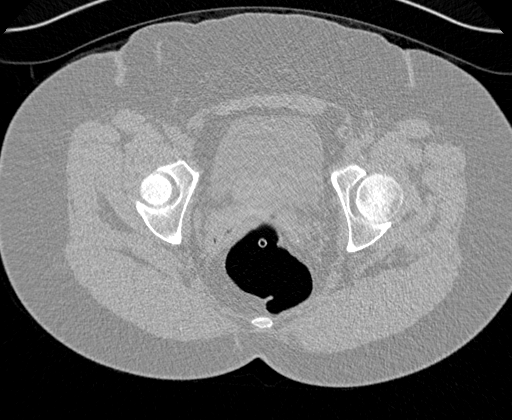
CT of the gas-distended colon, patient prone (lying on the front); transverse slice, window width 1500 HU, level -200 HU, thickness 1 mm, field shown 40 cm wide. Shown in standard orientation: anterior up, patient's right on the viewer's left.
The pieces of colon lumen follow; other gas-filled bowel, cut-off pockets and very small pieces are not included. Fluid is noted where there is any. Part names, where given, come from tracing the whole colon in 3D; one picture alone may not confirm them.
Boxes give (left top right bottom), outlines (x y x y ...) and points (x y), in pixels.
Level: about 12 cm below the top of the iliac crests. The open lumen of the colon shows in one place.
1. Rectum near the sigmoid colon, near the midline: outline (265 226 275 232 276 247 286 250 304 265 311 279 310 292 303 300 275 313 267 309 273 295 261 297 245 291 226 269 230 250 249 233); 4.2 cm wide.